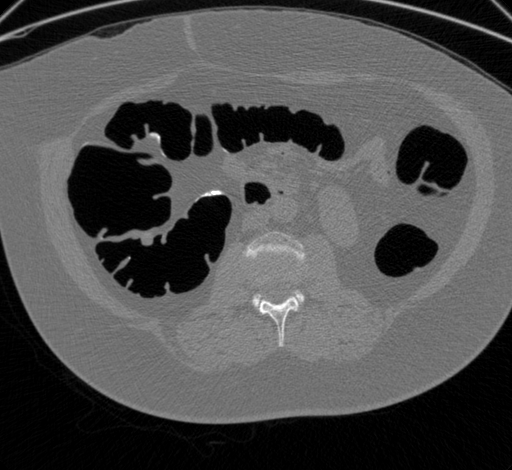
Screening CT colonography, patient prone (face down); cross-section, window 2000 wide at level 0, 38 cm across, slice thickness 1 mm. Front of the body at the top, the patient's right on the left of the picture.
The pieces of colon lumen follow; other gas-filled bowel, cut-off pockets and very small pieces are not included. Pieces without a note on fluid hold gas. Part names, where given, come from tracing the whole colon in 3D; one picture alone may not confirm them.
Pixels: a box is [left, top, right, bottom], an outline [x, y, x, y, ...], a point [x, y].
Height: about 7 cm above the top of the iliac crests. 7 separate pieces of colon lumen.
1. Stretch from the right colic (hepatic) flexure to the cecum, on the patient's right: [68, 146, 171, 236]; 5.6 cm wide.
2. Transverse colon running into the right colic (hepatic) flexure, on the patient's right: outline [217, 196, 225, 196, 230, 205, 223, 244, 213, 261, 208, 252, 203, 254, 208, 270, 194, 287, 176, 292, 170, 289, 167, 280, 162, 286, 164, 293, 144, 296, 129, 289, 132, 277, 124, 285, 114, 277, 130, 261, 129, 254, 111, 271, 103, 264, 105, 258, 99, 258, 96, 247, 103, 242, 139, 239, 142, 246, 148, 247, 160, 236, 159, 242, 164, 245, 175, 224, 189, 218, 195, 203]; 3.4 cm wide; gas, with bright residue at its wall.
3. Transverse colon, on the patient's right: outline [149, 101, 161, 102, 162, 105, 173, 103, 190, 114, 190, 150, 184, 158, 169, 157, 162, 147, 161, 135, 155, 130, 150, 131, 147, 122, 142, 124, 144, 136, 140, 138, 136, 133, 129, 135, 132, 141, 129, 148, 119, 145, 106, 135, 107, 125, 122, 105]; 2.5 cm wide; gas, with bright residue at its wall.
4. Transverse colon, on the patient's right: [194, 117, 211, 154]; 1.2 cm wide.
5. Transverse colon, across the midline: outline [225, 104, 234, 112, 239, 107, 245, 111, 252, 107, 264, 110, 286, 107, 293, 115, 300, 111, 314, 114, 324, 125, 337, 129, 343, 142, 342, 152, 334, 159, 326, 159, 320, 154, 321, 142, 311, 151, 290, 137, 286, 140, 286, 156, 268, 155, 269, 141, 261, 131, 257, 133, 257, 141, 248, 145, 242, 137, 242, 148, 230, 151, 219, 139, 213, 115, 214, 106]; 2.5 cm wide; fluid fills about 5%, not tagged, about 10 HU, up to 12 mm deep, fluid at [267, 141, 287, 156].
6. Descending colon, on the patient's left: [375, 224, 436, 276]; 3.2 cm wide.
7. Transverse colon, on the patient's left: [397, 126, 466, 187]; 2.7 cm wide.
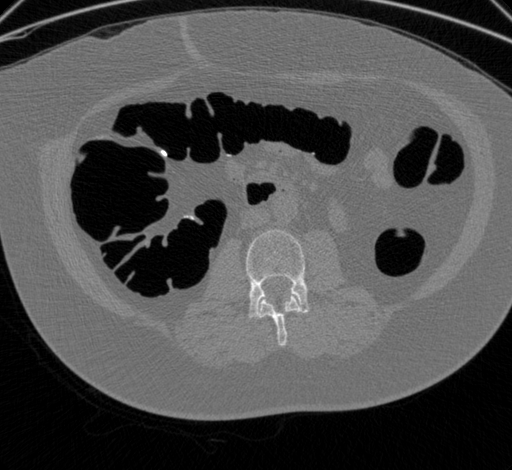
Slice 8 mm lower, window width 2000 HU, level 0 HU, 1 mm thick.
The open lumen of the colon shows in 7 places.
1. Stretch from the right colic (hepatic) flexure to the cecum, on the patient's right: [71, 136, 167, 240]; 5.6 cm wide; a little fluid, up to 4 mm deep, fluid at [91, 136, 107, 140].
2. Right colic (hepatic) flexure, on the patient's right: outline [139, 236, 144, 237, 124, 254, 117, 263, 110, 267, 104, 260, 107, 252, 102, 252, 101, 247, 111, 242, 131, 242]; 1.3 cm wide.
3. Transverse colon, across the midline: outline [212, 93, 245, 106, 299, 108, 320, 120, 332, 118, 340, 127, 345, 123, 346, 153, 327, 163, 313, 150, 278, 140, 277, 183, 272, 183, 263, 182, 264, 138, 244, 140, 234, 154, 223, 147, 218, 131, 218, 156, 202, 162, 192, 158, 189, 146, 182, 159, 168, 156, 140, 124, 128, 135, 114, 129, 120, 110, 130, 105, 183, 104, 189, 120, 192, 103, 200, 99, 213, 117, 207, 97]; 3.0 cm wide; 5% of it is fluid, untagged (0 HU), up to 32 mm deep, fluid at [262, 140, 278, 183].
4. Transverse colon running into the right colic (hepatic) flexure, on the patient's right: outline [211, 200, 223, 204, 225, 216, 216, 244, 208, 249, 207, 268, 197, 282, 180, 288, 167, 277, 167, 291, 148, 296, 127, 285, 136, 272, 134, 269, 124, 281, 118, 277, 115, 272, 138, 250, 148, 249, 153, 238, 161, 236, 160, 244, 166, 248, 169, 234, 178, 229, 183, 219, 203, 225, 195, 210]; 3.3 cm wide; gas, with bright residue at its wall.
5. Descending colon, on the patient's left: [376, 230, 423, 275]; 2.8 cm wide.
6. Transverse colon, on the patient's left: outline [422, 127, 434, 131, 436, 138, 421, 180, 417, 184, 407, 187, 396, 180, 394, 162, 399, 152, 416, 137, 416, 130]; 2.3 cm wide.
7. Transverse colon, on the patient's left: outline [444, 135, 448, 136, 452, 142, 459, 146, 462, 153, 462, 168, 458, 175, 449, 182, 441, 181, 432, 183, 428, 179, 437, 170, 437, 164, 435, 162, 440, 151, 442, 136]; 1.9 cm wide.
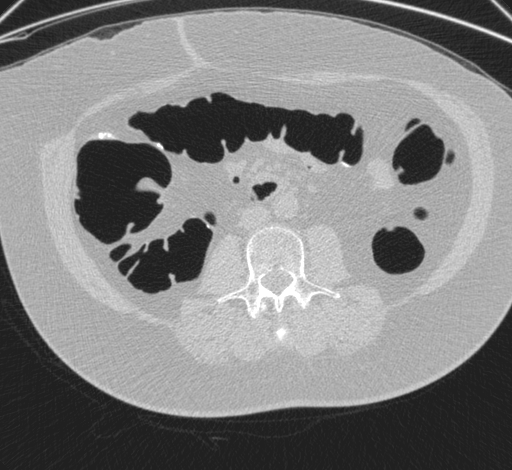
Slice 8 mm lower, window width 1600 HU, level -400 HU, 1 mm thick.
6 separate pieces of colon lumen.
1. Right colic (hepatic) flexure and cecum, joined on this picture, on the patient's right: [75, 133, 170, 243]; 4.5 cm wide; a little fluid, about 180 HU, up to 7 mm deep, fluid at [88, 133, 121, 141].
2. Right colic (hepatic) flexure, on the patient's right: [111, 245, 129, 260]; 0.7 cm wide.
3. Transverse colon running into the right colic (hepatic) flexure, on the patient's right: outline [190, 219, 200, 220, 211, 232, 196, 276, 177, 281, 176, 275, 169, 272, 170, 285, 164, 289, 148, 292, 136, 287, 128, 278, 140, 259, 125, 274, 119, 268, 120, 263, 144, 245, 141, 251, 147, 252, 150, 243, 156, 240, 162, 240, 161, 247, 168, 252, 169, 237, 178, 231, 184, 233, 183, 225]; 2.6 cm wide.
4. Transverse colon, across the midline: outline [215, 93, 265, 108, 332, 118, 349, 115, 353, 121, 349, 133, 354, 136, 359, 129, 361, 133, 359, 158, 347, 162, 342, 148, 336, 160, 328, 163, 309, 149, 298, 150, 286, 142, 287, 126, 283, 123, 277, 137, 271, 131, 258, 140, 245, 135, 233, 151, 221, 138, 221, 158, 199, 161, 186, 148, 179, 152, 166, 149, 130, 123, 138, 113, 154, 114, 167, 105, 185, 108, 201, 98, 210, 104]; 3.6 cm wide.
5. Descending colon, on the patient's left: [373, 227, 423, 272]; 3.0 cm wide.
6. Transverse colon, on the patient's left: [393, 125, 443, 183]; 3.2 cm wide.